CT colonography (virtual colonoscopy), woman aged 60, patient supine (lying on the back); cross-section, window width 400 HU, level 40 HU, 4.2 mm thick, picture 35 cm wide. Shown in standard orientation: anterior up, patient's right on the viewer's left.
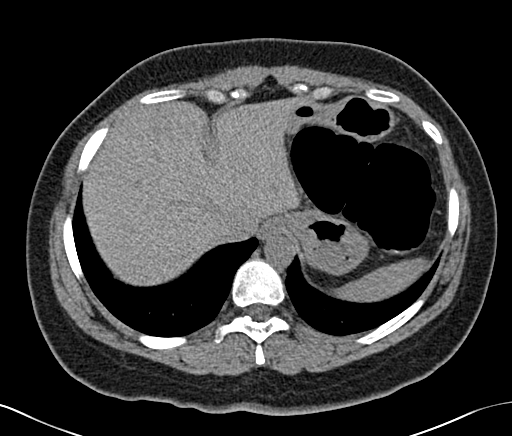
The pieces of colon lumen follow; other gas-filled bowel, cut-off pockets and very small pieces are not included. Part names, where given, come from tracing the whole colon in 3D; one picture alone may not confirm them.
Pixels: a box is [left, top, right, bottom], an outline [x, y, x, y, ...], a point [x, y].
Height: about 21 cm above the iliac crests. One piece of colon lumen.
1. Splenic flexure running into the transverse colon, on the patient's left: outline [308, 129, 322, 129, 335, 137, 352, 139, 355, 146, 351, 159, 361, 144, 370, 146, 366, 167, 382, 146, 401, 148, 423, 161, 428, 181, 414, 191, 422, 196, 430, 190, 432, 201, 425, 230, 417, 243, 391, 254, 378, 243, 368, 226, 360, 226, 358, 217, 354, 220, 346, 216, 349, 197, 336, 211, 321, 208, 311, 198, 293, 157, 296, 137]; 4.4 cm wide; almost all gas.